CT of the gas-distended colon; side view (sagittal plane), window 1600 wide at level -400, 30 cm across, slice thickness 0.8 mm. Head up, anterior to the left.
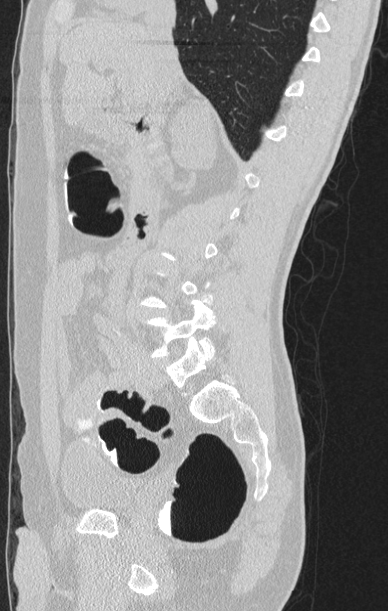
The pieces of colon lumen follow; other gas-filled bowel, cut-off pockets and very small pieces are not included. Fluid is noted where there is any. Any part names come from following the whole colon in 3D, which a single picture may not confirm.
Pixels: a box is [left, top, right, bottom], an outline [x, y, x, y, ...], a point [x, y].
The fluid lies against the front wall of the bowel, so the patient is prone.
The plane lies 3 cm right of the midline. 4 separate pieces of colon lumen.
1. Colonic loop: [64, 152, 122, 235]; 3.5 cm wide; about 5% fluid, contrast-tagged, about 360 HU, up to 7 mm deep, fluid at [64, 170, 70, 188], [64, 190, 67, 206] and [66, 209, 74, 221].
2. Colonic loop: outline [116, 419, 121, 420, 127, 429, 132, 429, 137, 440, 144, 438, 156, 445, 158, 456, 150, 467, 135, 473, 121, 471, 110, 459, 110, 454, 104, 450, 97, 438, 96, 428, 99, 429, 107, 422]; 2.6 cm wide; 10% of it is fluid, tagged bright, near 980 HU, fluid at [96, 435, 106, 448] and [104, 450, 118, 467].
3. Colonic loop: outline [109, 391, 115, 391, 119, 395, 126, 391, 126, 397, 129, 400, 133, 396, 133, 393, 136, 393, 136, 396, 144, 402, 140, 409, 143, 414, 152, 406, 160, 407, 168, 413, 168, 422, 155, 431, 144, 426, 139, 420, 132, 419, 118, 406, 112, 405, 103, 408, 101, 405, 102, 399, 104, 394]; 1.6 cm wide; gas, with bright residue at its wall.
4. Colonic loop: [158, 434, 245, 541]; 5.2 cm wide; 5% of it is fluid, tagged bright, near 960 HU, up to 12 mm deep, fluid at [158, 501, 172, 535].